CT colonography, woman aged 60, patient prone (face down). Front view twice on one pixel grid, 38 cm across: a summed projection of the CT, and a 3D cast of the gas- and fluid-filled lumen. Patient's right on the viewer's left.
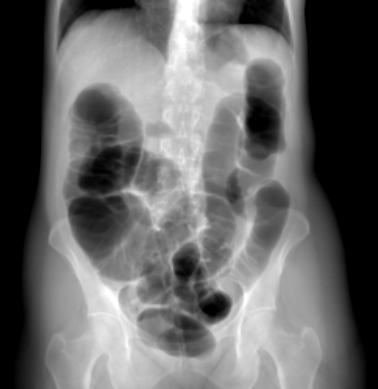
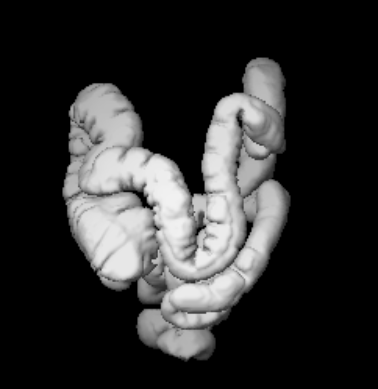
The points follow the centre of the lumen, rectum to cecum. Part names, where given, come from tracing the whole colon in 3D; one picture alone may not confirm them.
In pixels: boxes by their left, top, right and bottom edges, outlines as x,y pairs in turn, points as (x, y).
Rectum: (201, 351), (168, 331), (157, 323), (176, 328).
Rectosigmoid region: (176, 328), (196, 305), (168, 288).
Sigmoid colon: (168, 288), (153, 283), (153, 258), (175, 228), (205, 206), (215, 238), (212, 272), (184, 289), (187, 257), (186, 268), (189, 296), (219, 309), (216, 305), (205, 316), (173, 309), (202, 303), (235, 286).
Sigmoid-descending junction: (235, 286), (256, 255), (269, 225), (274, 207).
Descending colon: (274, 207), (266, 203), (239, 193), (260, 168), (260, 134), (262, 95), (262, 87).
Splenic flexure: (262, 87), (264, 75), (267, 100).
Transverse colon: (267, 100), (264, 140), (268, 130), (241, 105), (226, 135), (221, 174), (229, 210), (222, 249), (191, 270), (175, 236), (169, 198), (145, 173), (107, 176), (101, 169), (116, 137), (112, 127).
Right colic (hepatic) flexure: (112, 127), (96, 106), (90, 126).
Ascending colon: (90, 126), (91, 162), (90, 172).
Cecum-ascending junction: (90, 172), (88, 208).
Cecum: (88, 208), (99, 224), (104, 229).
Length along the centre, lowest rectum to cecum: 198 cm. It holds 1,940 mL of gas and 40 mL of fluid. The lumen is widest in the cecum (5.0 cm). Above the iliac crests, the splenic flexure rises 13 cm and the hepatic flexure 10 cm. The transverse colon reaches down to 6 cm below the iliac crests.